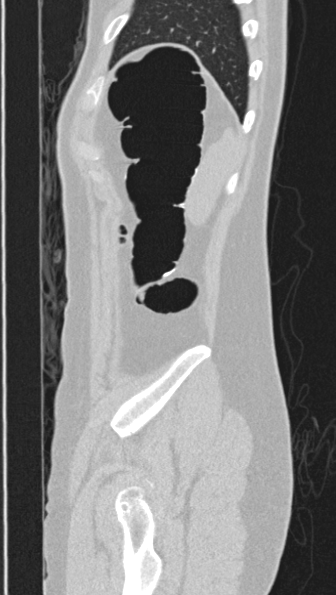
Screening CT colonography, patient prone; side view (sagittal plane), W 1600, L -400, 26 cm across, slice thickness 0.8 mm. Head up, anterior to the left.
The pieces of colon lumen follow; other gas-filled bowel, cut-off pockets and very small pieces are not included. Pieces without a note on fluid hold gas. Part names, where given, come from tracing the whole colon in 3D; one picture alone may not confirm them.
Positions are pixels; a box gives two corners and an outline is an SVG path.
The plane lies 12 cm left of the midline. The open lumen of the colon shows in 2 places.
1. Descending colon running into the left colic (splenic) flexure: outline M161 47L177 48L192 56L198 71L190 72L202 79L199 85L205 88V102L199 112V160L185 187L183 201L172 204L182 209L181 251L171 261L174 265L160 278L139 285L132 265L133 238L142 220L130 199L126 181L129 167L140 158L128 157L124 152L122 132L133 126L124 125L128 115L121 120L115 117L108 95L121 67L138 62Z; 6.0 cm wide; gas, with bright residue at its wall.
2. Descending colon: x1=144 y1=279 x2=196 y2=312; 2.3 cm wide.